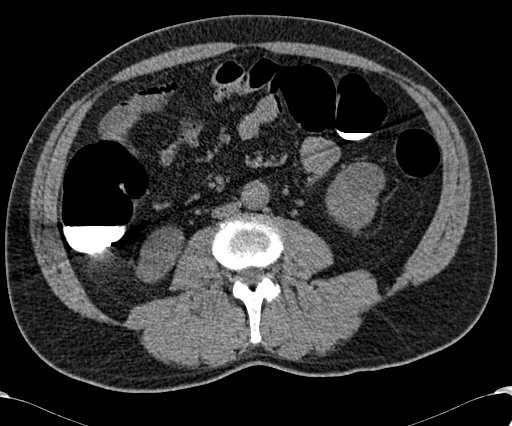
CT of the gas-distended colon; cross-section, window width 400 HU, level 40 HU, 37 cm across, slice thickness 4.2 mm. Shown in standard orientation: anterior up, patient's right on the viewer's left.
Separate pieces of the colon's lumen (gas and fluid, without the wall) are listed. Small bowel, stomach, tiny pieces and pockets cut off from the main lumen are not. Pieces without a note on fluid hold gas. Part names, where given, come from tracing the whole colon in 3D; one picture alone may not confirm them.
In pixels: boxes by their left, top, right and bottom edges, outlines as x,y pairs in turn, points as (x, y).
Position: supine, as the fluid layers on the back side.
Height: about 3 cm above the top of the iliac crests. Colon lumen: 4 pieces.
| Part | Side | Place | Width | Content |
| --- | --- | --- | --- | --- |
| ascending colon near the cecum | on the patient's right | (l=63, t=144, r=144, b=252) | 4.3 cm | about 20% fluid, tagged (1540 HU), up to 22 mm deep, fluid at (l=67, t=223, r=122, b=252) |
| transverse colon | on the patient's left | (l=282, t=66, r=333, b=130) | 3.3 cm | gas |
| transverse colon | on the patient's left | (l=339, t=76, r=383, b=139) | 2.9 cm | fluid fills about 10%, tagged (1230 HU), up to 7 mm deep, fluid at (l=339, t=130, r=369, b=139) |
| descending colon | on the patient's left | (l=397, t=131, r=437, b=174) | 2.8 cm | gas |